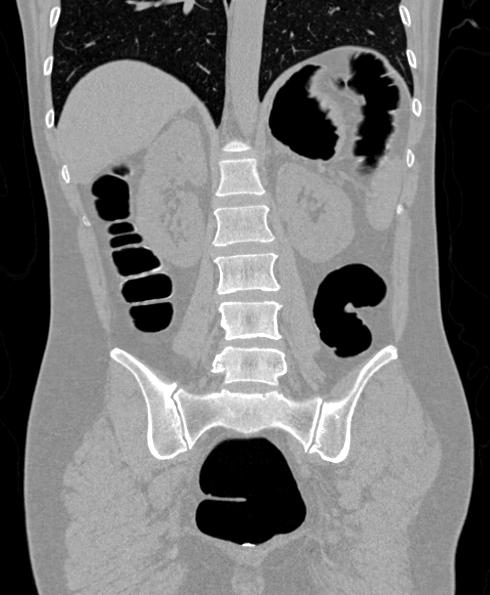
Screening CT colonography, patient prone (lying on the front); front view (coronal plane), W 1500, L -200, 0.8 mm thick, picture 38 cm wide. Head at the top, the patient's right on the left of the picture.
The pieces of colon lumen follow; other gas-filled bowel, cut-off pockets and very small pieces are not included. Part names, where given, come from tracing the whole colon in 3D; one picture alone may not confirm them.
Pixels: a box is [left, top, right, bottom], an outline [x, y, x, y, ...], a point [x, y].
9 separate pieces of colon lumen.
| Part | Side | Place | Width | Content |
| --- | --- | --- | --- | --- |
| right colic (hepatic) flexure running into the ascending colon | on the patient's right | [92, 175, 128, 220] | 2.3 cm | gas only |
| ascending colon near the right colic (hepatic) flexure | on the patient's right | [109, 222, 132, 234] | 0.7 cm | gas-filled, no fluid |
| ascending colon | on the patient's right | [111, 235, 141, 247] | 0.7 cm | no fluid |
| ascending colon | on the patient's right | [113, 248, 159, 274] | 2.0 cm | gas only |
| ascending colon | on the patient's right | [122, 274, 170, 301] | 1.9 cm | gas, with bright residue at its wall |
| ascending colon | on the patient's right | [130, 302, 172, 331] | 2.1 cm | gas-filled, no fluid |
| rectum near the sigmoid colon | across the midline | [196, 438, 305, 544] | 4.7 cm | gas, with bright residue at its wall |
| descending colon | on the patient's left | outline [352, 264, 370, 268, 383, 282, 385, 291, 374, 305, 355, 306, 348, 301, 343, 306, 344, 312, 355, 313, 369, 331, 370, 342, 365, 349, 342, 356, 336, 353, 334, 345, 328, 345, 321, 338, 313, 310, 319, 286, 327, 275] | 3.0 cm | gas only |
| descending colon running into the left colic (splenic) flexure | on the patient's left | outline [361, 54, 370, 54, 381, 62, 384, 73, 379, 77, 391, 80, 387, 86, 395, 86, 398, 97, 396, 107, 386, 111, 390, 117, 391, 129, 384, 139, 381, 154, 374, 157, 375, 162, 371, 165, 366, 164, 366, 155, 355, 154, 357, 141, 363, 137, 359, 130, 366, 117, 363, 107, 367, 101, 363, 93, 348, 84, 356, 73, 352, 70, 351, 61] | 2.2 cm | gas only |